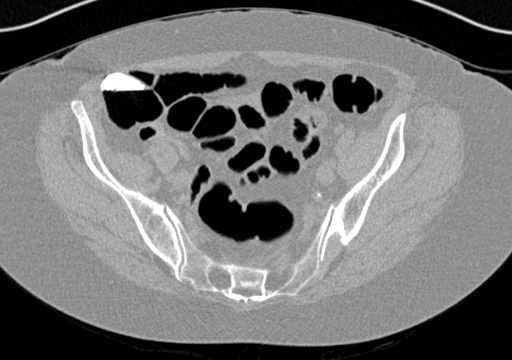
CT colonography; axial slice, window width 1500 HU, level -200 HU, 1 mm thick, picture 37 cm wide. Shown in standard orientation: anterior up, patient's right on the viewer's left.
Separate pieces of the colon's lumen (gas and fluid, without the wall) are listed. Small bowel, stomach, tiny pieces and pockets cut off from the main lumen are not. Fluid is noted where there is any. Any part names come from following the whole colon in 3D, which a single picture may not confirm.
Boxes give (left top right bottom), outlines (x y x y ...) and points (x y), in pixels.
The fluid lies against the front wall of the bowel, so the patient is prone (face down).
Level: about 8 cm below the top of the iliac crests. Colon lumen: 3 pieces.
Cecum, on the patient's right, at (103 73 161 127): 3.0 cm wide, 30% of it is fluid, contrast-tagged, about 2090 HU, up to 14 mm deep, fluid at (103 73 144 92). Sigmoid colon near the rectum, near the midline, at outline (218 184 227 187 230 191 227 201 235 201 242 213 246 212 249 204 280 204 291 215 290 226 283 233 266 240 258 234 236 240 218 232 199 214 201 199): 2.6 cm wide. Sigmoid colon, on the patient's left, at (333 75 373 112): 1.8 cm wide.
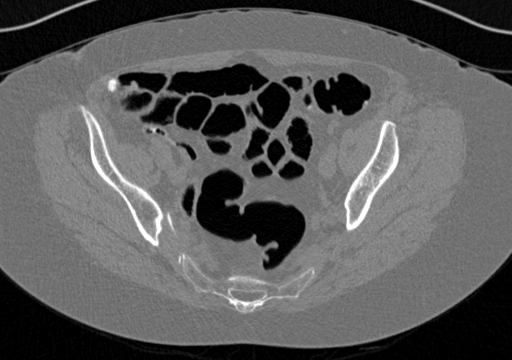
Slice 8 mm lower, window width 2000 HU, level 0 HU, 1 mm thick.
The open lumen of the colon shows in 3 places.
Cecum, on the patient's right, at (128 93 150 108): 0.8 cm wide. Sigmoid colon near the rectum, across the midline, at outline (219 171 229 171 242 181 240 194 223 202 226 207 237 206 241 216 246 206 255 203 291 206 302 215 304 227 300 238 277 264 264 266 264 261 268 263 270 259 266 252 279 247 276 240 262 245 253 232 249 237 233 239 210 231 198 220 197 204 203 182): 2.7 cm wide. Sigmoid colon, on the patient's left, at (314 74 369 114): 2.4 cm wide.
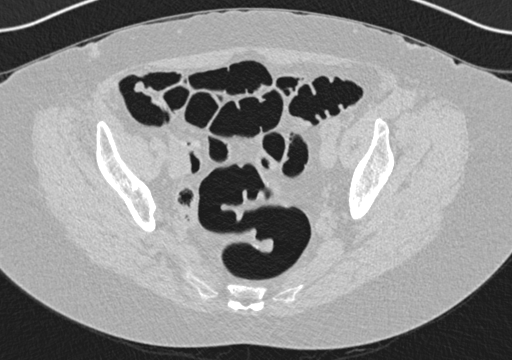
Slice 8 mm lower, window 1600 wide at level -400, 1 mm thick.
Colon lumen: 2 pieces.
Stretch from the rectum to the sigmoid colon, across the midline, at outline (233 165 240 169 252 166 263 184 253 198 248 197 244 188 240 203 220 204 221 211 234 213 237 223 244 213 264 207 293 207 307 219 310 234 304 248 291 265 276 275 239 276 223 260 224 251 236 244 269 254 274 247 271 237 257 238 254 226 241 231 215 231 199 219 202 181 214 170): 2.9 cm wide. Sigmoid colon, on the patient's left, at outline (319 77 325 77 329 83 332 83 336 77 343 82 351 82 361 89 361 95 345 107 342 103 338 103 339 111 336 114 331 114 327 108 323 110 325 117 315 113 314 118 317 123 314 124 299 115 293 115 289 106 304 85 308 86 314 96 317 91 313 82): 1.8 cm wide.